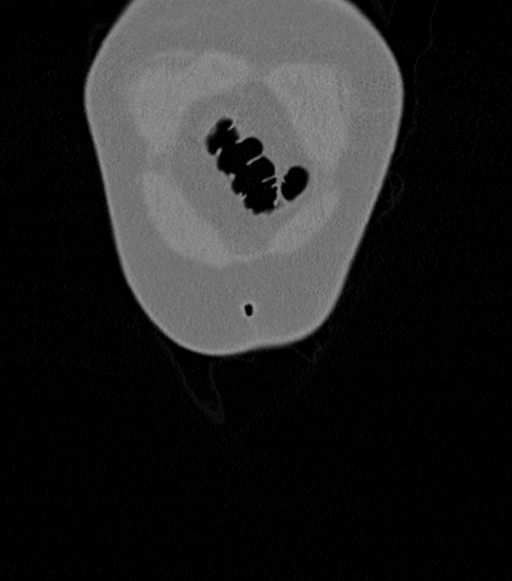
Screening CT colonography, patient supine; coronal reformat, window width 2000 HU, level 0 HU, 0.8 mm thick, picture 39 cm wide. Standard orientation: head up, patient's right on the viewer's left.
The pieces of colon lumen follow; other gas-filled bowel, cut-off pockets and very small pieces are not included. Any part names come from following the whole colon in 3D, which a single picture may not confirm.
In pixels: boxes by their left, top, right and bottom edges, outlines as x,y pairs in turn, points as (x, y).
2 separate pieces of colon lumen.
Transverse colon, near the midline, at outline (224,121,230,121,226,129,233,129,237,137,235,144,251,138,260,143,260,152,245,165,264,158,273,166,273,173,261,180,264,183,275,179,270,185,271,188,276,187,273,207,257,212,252,207,247,207,247,194,243,194,241,190,236,192,233,188,236,174,226,172,218,165,222,147,219,146,214,152,209,150,210,137,214,136,219,123): 2.1 cm wide, no fluid. Transverse colon, on the patient's left, at (l=282, t=167, r=306, b=199): 1.6 cm wide, no fluid.